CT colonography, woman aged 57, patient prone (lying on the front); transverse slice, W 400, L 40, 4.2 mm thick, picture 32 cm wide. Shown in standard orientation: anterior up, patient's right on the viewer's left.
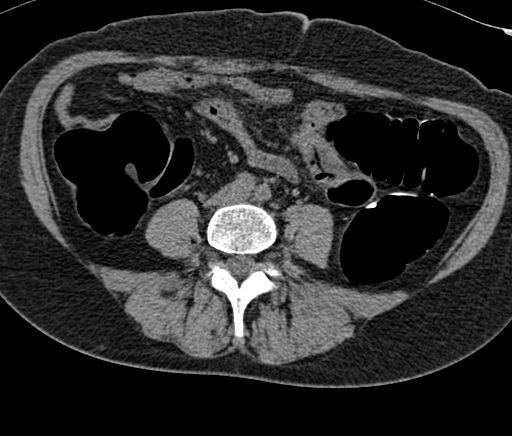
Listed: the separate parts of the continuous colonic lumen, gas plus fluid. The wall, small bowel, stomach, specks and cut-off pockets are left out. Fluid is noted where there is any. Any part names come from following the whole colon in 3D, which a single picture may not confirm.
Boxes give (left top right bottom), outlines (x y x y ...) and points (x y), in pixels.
Height: about 1 cm above the iliac crests. 3 separate pieces of colon lumen.
| Part | Side | Place | Width | Content |
| --- | --- | --- | --- | --- |
| cecum near the ascending colon | on the patient's right | outline (130 113 147 116 156 123 167 143 167 153 160 170 144 180 136 158 122 165 120 175 144 197 145 203 128 230 121 233 129 221 105 233 81 214 82 190 65 175 56 145 71 132 103 134 121 116) | 3.4 cm | gas |
| transverse colon | on the patient's left | outline (357 115 383 117 387 130 397 121 399 132 405 121 415 121 416 143 421 140 423 124 441 122 438 136 452 125 457 138 475 153 472 178 457 191 436 193 425 188 432 182 425 161 416 184 405 182 406 170 398 182 390 180 390 168 384 178 374 174 374 165 367 172 355 159 344 155 335 140 340 123) | 3.0 cm | gas |
| descending colon | on the patient's left | (342 197 446 280) | 3.7 cm | almost all gas |